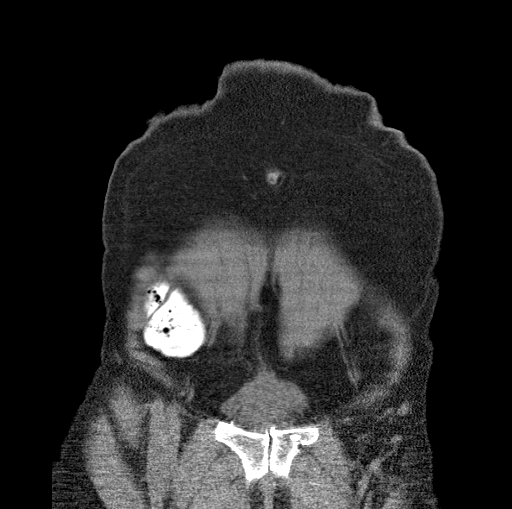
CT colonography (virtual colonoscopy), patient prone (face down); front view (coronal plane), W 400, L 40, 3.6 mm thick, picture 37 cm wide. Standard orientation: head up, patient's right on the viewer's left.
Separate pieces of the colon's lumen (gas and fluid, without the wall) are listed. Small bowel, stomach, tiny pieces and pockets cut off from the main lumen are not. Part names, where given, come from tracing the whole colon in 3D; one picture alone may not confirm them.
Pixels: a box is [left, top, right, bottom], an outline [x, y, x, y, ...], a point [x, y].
One piece of colon lumen.
1. Cecum, on the patient's right: [145, 285, 203, 356]; 3.6 cm wide; filled with fluid, contrast-tagged, about 400 HU.